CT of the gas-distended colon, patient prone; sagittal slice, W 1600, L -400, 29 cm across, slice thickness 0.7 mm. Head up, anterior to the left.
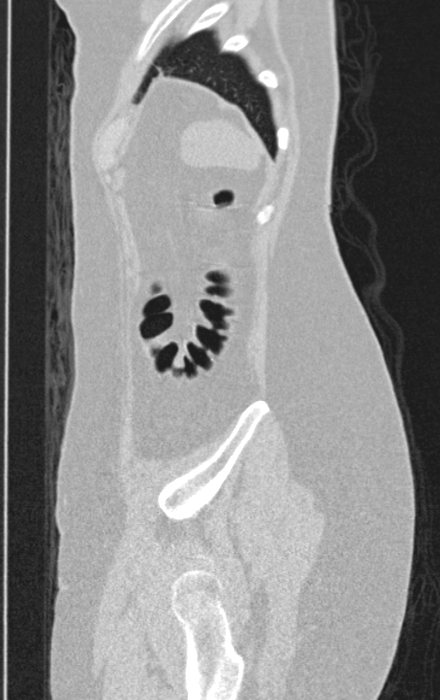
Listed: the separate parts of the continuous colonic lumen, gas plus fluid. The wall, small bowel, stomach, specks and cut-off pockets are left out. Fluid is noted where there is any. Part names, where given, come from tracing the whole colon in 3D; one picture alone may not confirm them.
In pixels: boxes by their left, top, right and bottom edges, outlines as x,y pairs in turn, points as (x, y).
The plane lies 12 cm left of the midline. Colon lumen: 8 pieces.
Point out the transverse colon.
(l=141, t=295, r=171, b=338), 1.5 cm wide; outline (170,343,174,343,177,350,173,355,170,366,167,366,163,370,159,370,156,363,158,353,154,351,161,351), 1.0 cm wide; (l=180, t=357, r=194, b=375), 0.6 cm wide; (l=188, t=343, r=209, b=368), 0.9 cm wide; outline (203,300,220,305,224,310,228,311,222,316,223,328,215,329,215,332,218,335,224,337,224,339,220,341,220,346,216,352,211,350,209,347,206,348,198,336,192,338,193,333,197,333,198,327,208,330,212,330,214,328,213,322,206,316,200,305), 1.1 cm wide, almost all gas; (l=207, t=286, r=224, b=294), 0.5 cm wide; (l=208, t=273, r=223, b=283), 0.6 cm wide.
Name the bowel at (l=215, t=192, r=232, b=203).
Left colic (splenic) flexure, 0.6 cm wide.